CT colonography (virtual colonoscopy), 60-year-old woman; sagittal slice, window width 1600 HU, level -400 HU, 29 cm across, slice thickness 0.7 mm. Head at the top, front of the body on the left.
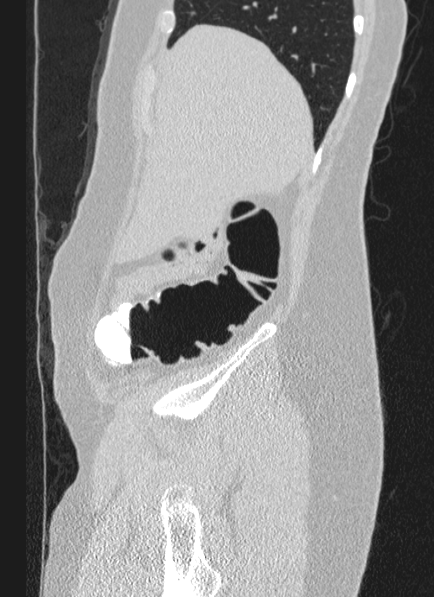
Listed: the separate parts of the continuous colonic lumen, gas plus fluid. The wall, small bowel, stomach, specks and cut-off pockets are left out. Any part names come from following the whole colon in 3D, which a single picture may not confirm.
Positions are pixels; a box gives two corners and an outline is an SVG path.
The fluid lies against the anterior wall of the bowel, so the patient is prone (lying on the front).
The plane lies 10 cm right of the midline. Colon lumen: 4 pieces.
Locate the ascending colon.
Stretch from the ascending colon to the cecum, outline M226 266L260 303L242 323L226 326L230 332L226 341L207 344L195 340L193 344L199 353L189 357L180 354L173 362L162 361L153 349L139 343L135 346L147 355L134 356L130 361L111 360L98 346V323L120 305L139 304L148 312L150 301L160 304L167 288L192 287L203 281L217 286L219 275L228 273Z, 3.8 cm wide, 20% of it is fluid, contrast-tagged, about 1110 HU, up to 28 mm deep, fluid at x1=95 y1=305 x2=135 y2=361; x1=227 y1=210 x2=278 y2=277, 3.2 cm wide, filled with gas; x1=232 y1=202 x2=253 y2=217, 0.8 cm wide, gas-filled, no fluid; x1=249 y1=282 x2=269 y2=298, 0.6 cm wide, filled with gas.